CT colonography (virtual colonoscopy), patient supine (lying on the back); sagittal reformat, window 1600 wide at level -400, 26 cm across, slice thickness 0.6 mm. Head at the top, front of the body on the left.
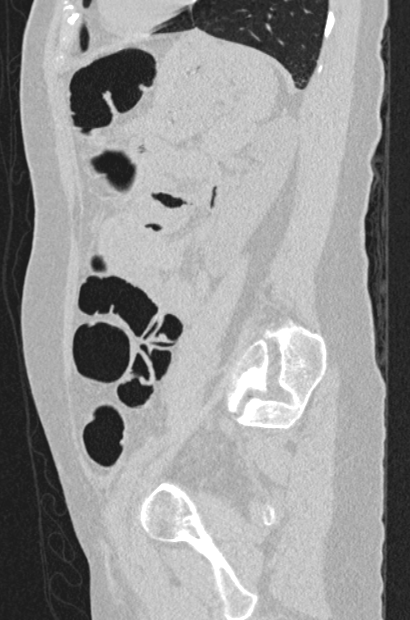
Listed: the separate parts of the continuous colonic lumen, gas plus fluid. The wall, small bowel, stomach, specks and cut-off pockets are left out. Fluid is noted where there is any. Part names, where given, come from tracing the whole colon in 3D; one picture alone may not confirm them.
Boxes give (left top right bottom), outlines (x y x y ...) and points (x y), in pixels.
The plane lies 6 cm left of the midline. Colon lumen: 4 pieces.
1. Left colic (splenic) flexure running into the transverse colon: outline (129 49 152 56 154 75 151 84 140 82 137 85 141 92 139 98 122 112 114 104 111 92 102 91 101 98 111 114 110 121 82 131 72 116 76 113 70 100 74 74 93 61); 2.5 cm wide.
2. Transverse colon: (73 323 128 381); 3.4 cm wide.
3. Sigmoid colon: (83 406 123 465); 2.2 cm wide.
4. Transverse colon: outline (105 152 120 152 132 165 133 173 129 182 125 184 126 186 117 186 108 178 108 174 106 172 98 171 95 168 93 160); 1.6 cm wide.